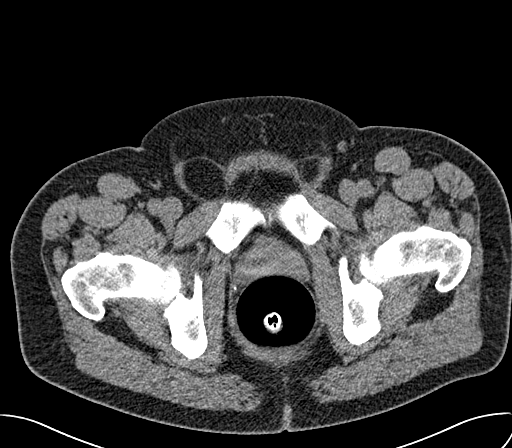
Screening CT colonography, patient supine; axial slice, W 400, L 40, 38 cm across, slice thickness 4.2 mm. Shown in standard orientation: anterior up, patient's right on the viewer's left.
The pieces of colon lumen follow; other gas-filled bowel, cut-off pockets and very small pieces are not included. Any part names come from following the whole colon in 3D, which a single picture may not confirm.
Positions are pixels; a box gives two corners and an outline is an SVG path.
Level: about 18 cm below the iliac crests. The open lumen of the colon shows in one place.
Rectum at x1=238 y1=279 x2=312 y2=339: 2.5 cm wide, gas, with bright residue at its wall.
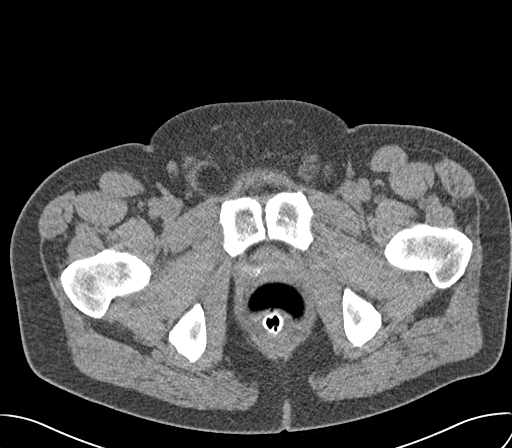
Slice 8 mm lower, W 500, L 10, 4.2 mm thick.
The open lumen of the colon shows in one place.
Rectum at x1=254 y1=286 x2=299 y2=309: 1.4 cm wide, no fluid.